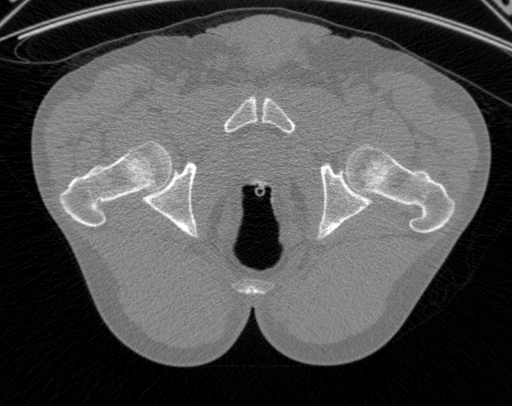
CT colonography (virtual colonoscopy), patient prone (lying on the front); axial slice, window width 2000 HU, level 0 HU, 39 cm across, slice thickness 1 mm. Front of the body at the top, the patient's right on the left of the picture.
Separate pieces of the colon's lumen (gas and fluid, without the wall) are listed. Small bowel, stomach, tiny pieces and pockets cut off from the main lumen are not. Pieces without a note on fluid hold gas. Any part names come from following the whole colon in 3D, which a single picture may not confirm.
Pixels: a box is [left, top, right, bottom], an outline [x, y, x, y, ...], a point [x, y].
The slice lies about 16 cm below the iliac crests. One piece of colon lumen.
1. Rectum, near the midline: [235, 186, 280, 268]; 3.1 cm wide.